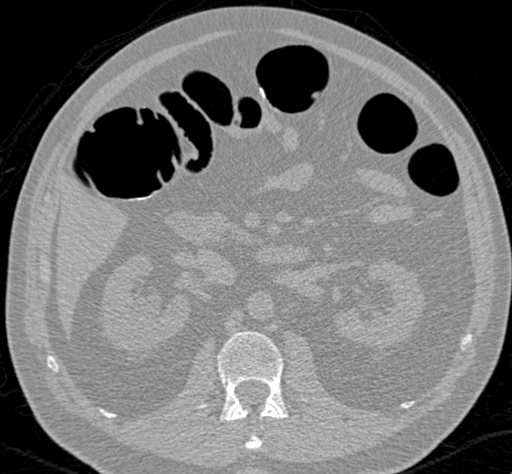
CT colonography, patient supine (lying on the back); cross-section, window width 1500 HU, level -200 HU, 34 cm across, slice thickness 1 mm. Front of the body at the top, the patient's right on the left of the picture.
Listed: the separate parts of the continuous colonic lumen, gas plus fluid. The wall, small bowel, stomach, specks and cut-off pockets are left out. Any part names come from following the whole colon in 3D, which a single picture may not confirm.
Pixels: a box is [left, top, right, bottom], an outline [x, y, x, y, ...], a point [x, y].
Height: about 10 cm above the top of the iliac crests. Colon lumen: 4 pieces.
1. Loop of colon, on the patient's right: [75, 108, 179, 200]; 4.8 cm wide; gas-filled, no fluid.
2. Loop of colon, on the patient's left: [256, 46, 327, 112]; 3.7 cm wide; gas-filled, no fluid.
3. Loop of colon, on the patient's left: [358, 94, 416, 152]; 3.6 cm wide; gas only.
4. Loop of colon, on the patient's left: [408, 144, 458, 195]; 2.9 cm wide; filled with gas.